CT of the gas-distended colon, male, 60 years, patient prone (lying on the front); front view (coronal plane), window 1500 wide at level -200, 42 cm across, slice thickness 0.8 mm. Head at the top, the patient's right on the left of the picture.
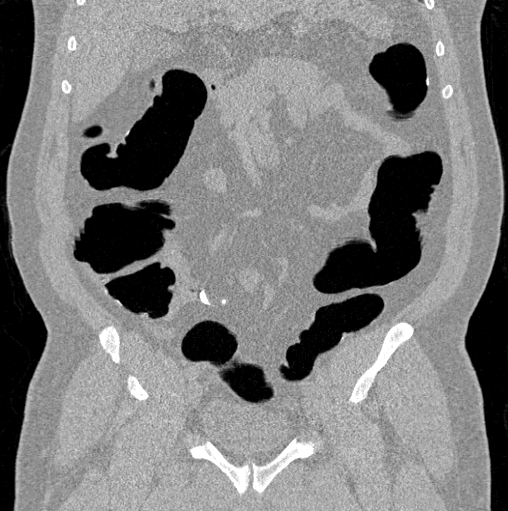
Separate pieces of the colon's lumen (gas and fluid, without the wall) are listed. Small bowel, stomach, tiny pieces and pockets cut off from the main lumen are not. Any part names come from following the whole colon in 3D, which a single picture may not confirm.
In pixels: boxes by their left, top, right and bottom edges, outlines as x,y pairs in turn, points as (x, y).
Colon lumen: 9 pieces.
Ascending colon near the cecum, on the patient's right, at (l=74, t=202, r=174, b=272): 5.0 cm wide, gas-filled, no fluid. Transverse colon near the hepatic flexure, on the patient's right, at outline (175,70,195,74,203,83,206,98,170,173,161,184,147,189,123,184,98,189,91,185,81,172,83,154,105,143,109,147,105,156,116,158,119,145,127,143,131,129,153,106,154,98,162,95,165,73): 4.6 cm wide, gas only. Transverse colon, on the patient's right, at (l=85, t=127, r=101, b=136): 0.8 cm wide, gas only. Cecum, on the patient's right, at outline (155,263,159,263,160,269,171,270,174,281,166,288,171,293,167,311,153,318,149,314,151,310,132,311,111,295,105,285,118,277,133,274): 3.3 cm wide, gas-filled; some tagged residue lies along the wall. Sigmoid colon, on the patient's right, at (l=182, t=321, r=236, b=364): 3.0 cm wide, gas-filled, no fluid. Sigmoid colon near the rectum, near the midline, at outline (234,363,237,367,238,365,239,368,242,366,241,365,250,365,261,370,265,383,264,386,269,387,272,394,268,398,259,399,257,401,247,400,239,395,231,387,231,383,224,380,225,375,223,375,229,370,234,370,233,368,236,367): 2.5 cm wide, gas-filled, no fluid. Sigmoid colon, on the patient's left, at outline (365,294,382,299,379,313,358,329,342,331,336,344,315,356,311,369,304,377,293,380,286,378,281,369,282,366,287,369,290,367,287,351,290,346,301,342,301,333,310,329,315,322,316,312,321,307): 2.5 cm wide, gas-filled, no fluid. Sigmoid colon near the descending colon, on the patient's left, at outline (425,152,439,156,441,174,438,183,430,185,433,189,428,194,427,207,410,213,420,249,415,266,383,284,335,293,318,290,314,279,335,249,354,241,368,243,374,253,377,251,368,211,382,163,393,156,406,158): 4.4 cm wide, filled with gas. Left colic (splenic) flexure, on the patient's left, at (l=369, t=43, r=426, b=113): 4.0 cm wide, gas-filled, no fluid.